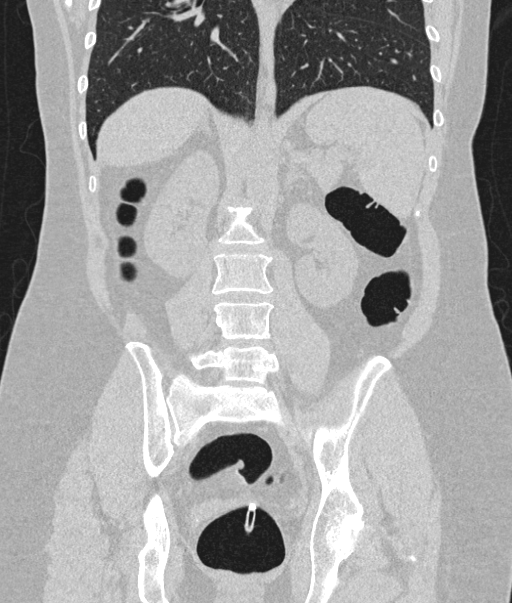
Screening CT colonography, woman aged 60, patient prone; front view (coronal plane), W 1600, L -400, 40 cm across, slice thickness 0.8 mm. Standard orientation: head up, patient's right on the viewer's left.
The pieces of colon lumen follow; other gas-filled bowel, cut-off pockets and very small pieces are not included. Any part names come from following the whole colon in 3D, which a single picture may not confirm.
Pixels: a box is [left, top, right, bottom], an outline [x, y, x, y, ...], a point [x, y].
The open lumen of the colon shows in 8 places.
Ascending colon near the hepatic flexure, on the patient's right, at [117, 204, 135, 224]: 1.4 cm wide, gas only. Ascending colon near the hepatic flexure, on the patient's right, at [119, 238, 134, 255]: 1.1 cm wide, filled with gas. Hepatic flexure, on the patient's right, at [122, 180, 144, 201]: 1.4 cm wide, filled with gas. Ascending colon, on the patient's right, at [122, 264, 133, 278]: 0.9 cm wide, no fluid. Sigmoid colon near the rectum, near the midline, at outline [240, 434, 255, 435, 265, 441, 270, 449, 271, 458, 268, 466, 252, 482, 248, 482, 239, 471, 245, 467, 244, 461, 240, 458, 207, 475, 197, 478, 192, 475, 191, 464, 204, 446, 219, 437]: 2.3 cm wide, gas-filled, no fluid. Rectum, near the midline, at [197, 508, 284, 572]: 3.7 cm wide, no fluid. Descending colon, on the patient's left, at outline [340, 187, 351, 188, 359, 195, 365, 193, 372, 200, 364, 206, 366, 209, 375, 203, 375, 209, 379, 205, 398, 220, 405, 232, 391, 255, 374, 252, 357, 242, 351, 230, 328, 212, 326, 197]: 3.2 cm wide, filled with gas. Descending colon, on the patient's left, at [361, 272, 409, 326]: 2.7 cm wide, no fluid.